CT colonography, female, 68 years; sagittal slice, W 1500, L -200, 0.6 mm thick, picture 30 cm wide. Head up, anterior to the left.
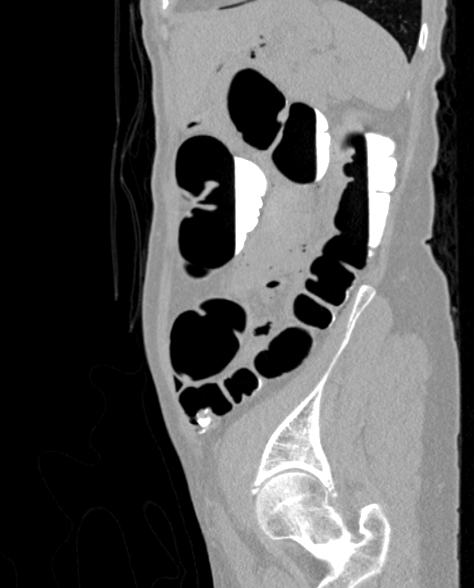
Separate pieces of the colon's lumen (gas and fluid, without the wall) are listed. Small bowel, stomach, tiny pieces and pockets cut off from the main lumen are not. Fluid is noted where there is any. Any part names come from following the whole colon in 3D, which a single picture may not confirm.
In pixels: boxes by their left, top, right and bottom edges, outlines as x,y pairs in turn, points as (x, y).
The fluid lies against the posterior wall of the bowel, so the patient is supine (face up).
The plane lies 9 cm left of the midline. 9 separate pieces of colon lumen.
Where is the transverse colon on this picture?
(l=170, t=298, r=244, b=379), 3.8 cm wide; (l=176, t=136, r=266, b=276), 3.5 cm wide, about 25% fluid, tagged (1120 HU), up to 22 mm deep, fluid at (l=232, t=156, r=266, b=255); (l=228, t=69, r=284, b=149), 3.2 cm wide; (l=273, t=102, r=330, b=182), 3.2 cm wide, fluid fills about 25%, tagged bright, near 1090 HU, up to 11 mm deep, fluid at (l=313, t=109, r=330, b=180).
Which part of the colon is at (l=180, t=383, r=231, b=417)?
Sigmoid colon, 1.5 cm wide.
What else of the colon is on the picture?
Sigmoid colon, outline (240,369,247,369,254,375,256,379,256,387,252,389,249,395,245,392,242,392,240,395,240,400,238,403,236,403,225,385,225,380,228,378,230,379), 1.4 cm wide.
Sigmoid colon, outline (288,328,297,328,308,334,311,342,307,354,300,363,289,371,282,372,277,376,266,377,256,368,255,359,260,352,268,351,273,339), 2.2 cm wide.
Junction of the sigmoid and descending colon, outline (300,295,307,296,316,304,324,307,329,311,331,317,327,326,323,328,314,326,313,324,301,321,297,317,295,314,294,304,296,298), 1.4 cm wide.
Descending colon near the sigmoid colon, outline (357,135,382,136,393,142,390,157,396,163,394,186,381,192,389,196,385,222,380,240,372,247,372,254,365,257,364,265,357,268,338,261,353,278,341,303,336,305,308,290,306,282,319,280,311,266,323,255,326,243,342,232,335,224,335,216,348,183,355,180,346,175,344,167,354,160,356,150,350,138), 3.0 cm wide, 35% of it is fluid, tagged (1060 HU), up to 21 mm deep, fluid at (l=364, t=135, r=396, b=256).